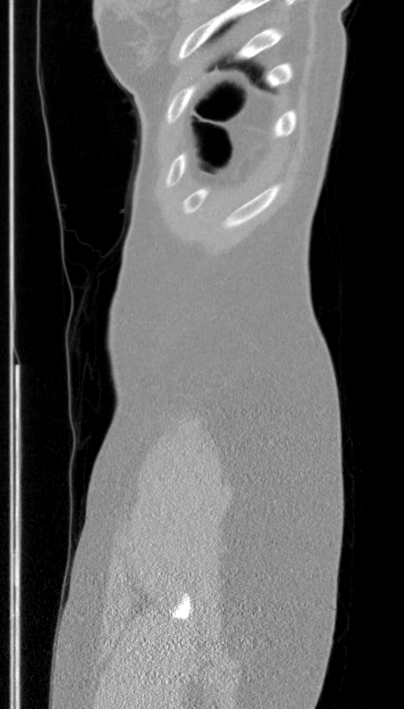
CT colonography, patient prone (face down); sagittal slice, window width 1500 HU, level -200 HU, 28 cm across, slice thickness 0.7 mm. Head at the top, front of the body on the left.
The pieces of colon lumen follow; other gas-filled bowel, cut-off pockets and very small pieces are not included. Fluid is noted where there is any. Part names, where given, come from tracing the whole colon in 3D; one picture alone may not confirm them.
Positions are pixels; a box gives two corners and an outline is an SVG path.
The plane lies 15 cm left of the midline. The open lumen of the colon shows in 2 places.
1. Colon: x1=194 y1=123 x2=230 y2=166; 2.1 cm wide.
2. Colon: x1=196 y1=85 x2=241 y2=120; 2.1 cm wide.